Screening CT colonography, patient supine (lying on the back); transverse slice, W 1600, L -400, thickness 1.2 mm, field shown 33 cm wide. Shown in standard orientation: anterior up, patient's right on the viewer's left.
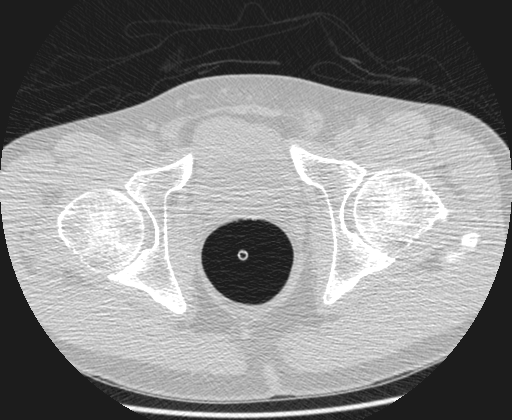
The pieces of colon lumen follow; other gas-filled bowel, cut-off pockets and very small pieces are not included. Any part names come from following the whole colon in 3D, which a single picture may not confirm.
Positions are pixels; a box gives two corners and an outline is an SVG path.
The slice lies about 17 cm below the top of the iliac crests. Colon lumen: one piece.
1. Rectum, near the midline: x1=202 y1=220 x2=292 y2=303; 5.3 cm wide; no fluid.